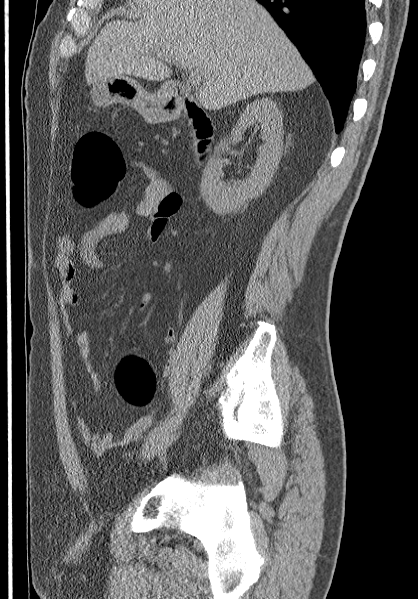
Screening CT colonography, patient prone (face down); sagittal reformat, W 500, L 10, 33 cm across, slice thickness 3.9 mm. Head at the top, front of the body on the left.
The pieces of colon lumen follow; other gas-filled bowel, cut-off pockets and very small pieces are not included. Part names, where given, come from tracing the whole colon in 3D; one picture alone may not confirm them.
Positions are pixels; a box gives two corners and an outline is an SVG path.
The plane lies 6 cm right of the midline. The open lumen of the colon shows in 2 places.
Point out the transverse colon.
x1=73 y1=133 x2=124 y2=204, 3.6 cm wide, gas only.
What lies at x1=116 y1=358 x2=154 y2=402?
Sigmoid colon, 2.8 cm wide, filled with gas.